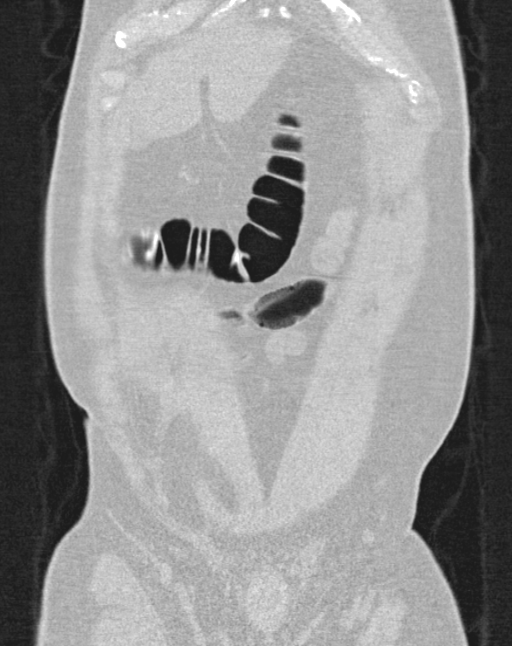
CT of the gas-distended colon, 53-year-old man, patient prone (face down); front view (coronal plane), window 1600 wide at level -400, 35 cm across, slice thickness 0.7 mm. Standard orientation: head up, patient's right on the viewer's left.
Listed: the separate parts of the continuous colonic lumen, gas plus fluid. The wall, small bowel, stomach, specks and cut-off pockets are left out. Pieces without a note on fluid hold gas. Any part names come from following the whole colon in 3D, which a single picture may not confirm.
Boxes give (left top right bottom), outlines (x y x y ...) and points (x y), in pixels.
The open lumen of the colon shows in 6 places.
1. Transverse colon, on the patient's right: (155 242 162 266); 0.4 cm wide; gas-filled; some tagged residue lies along the wall.
2. Transverse colon, on the patient's right: (161 220 189 268); 1.9 cm wide.
3. Transverse colon, on the patient's right: (189 228 197 266); 0.4 cm wide.
4. Transverse colon, near the midline: outline (264 176 284 181 302 192 293 245 276 271 261 280 221 278 209 267 213 229 228 236 233 246 230 263 237 254 237 269 244 279 249 273 242 256 249 260 250 254 239 247 242 228 249 224 271 238 279 237 248 214 248 205 254 198 280 203 254 192 256 181); 2.4 cm wide; a trace of fluid.
5. Transverse colon, near the midline: (269 157 302 179); 1.2 cm wide.
6. Transverse colon, near the midline: (276 138 297 149); 0.5 cm wide.